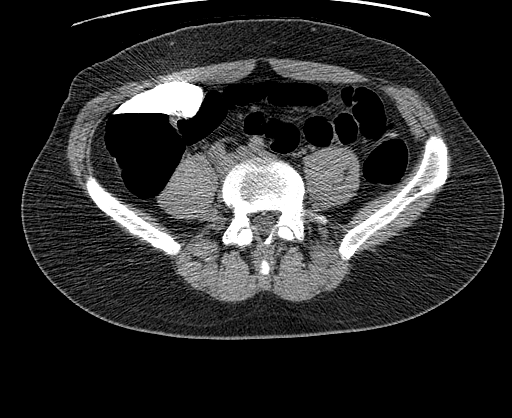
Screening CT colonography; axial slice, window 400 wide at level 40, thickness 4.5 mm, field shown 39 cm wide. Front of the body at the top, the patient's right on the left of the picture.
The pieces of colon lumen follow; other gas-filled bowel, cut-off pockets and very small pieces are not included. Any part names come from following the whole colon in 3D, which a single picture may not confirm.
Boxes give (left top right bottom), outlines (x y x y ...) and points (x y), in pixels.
Patient prone: fluid settles along the anterior wall.
The slice lies about 2 cm below the top of the iliac crests. 2 separate pieces of colon lumen.
1. Loop of colon, on the patient's right: outline (167 83 169 113 165 120 183 150 161 188 144 197 127 185 123 172 145 163 120 162 107 145 106 135 115 131 107 125 113 113 127 101); 4.2 cm wide; about 20% fluid, tagged bright, near 1120 HU, up to 25 mm deep, fluid at (113 83 169 115).
2. Loop of colon, on the patient's left: (364 140 406 182); 2.7 cm wide; gas-filled, no fluid.